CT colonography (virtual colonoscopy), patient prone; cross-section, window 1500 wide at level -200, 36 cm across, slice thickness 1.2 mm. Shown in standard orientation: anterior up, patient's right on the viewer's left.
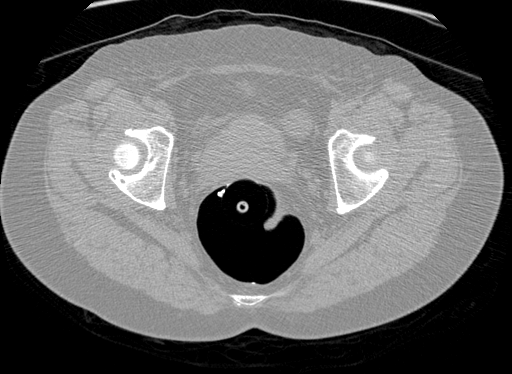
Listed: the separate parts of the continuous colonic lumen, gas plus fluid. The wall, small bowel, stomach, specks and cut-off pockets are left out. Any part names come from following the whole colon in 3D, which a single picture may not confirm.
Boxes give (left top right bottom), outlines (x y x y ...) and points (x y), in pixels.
The slice lies about 11 cm below the iliac crests. One piece of colon lumen.
Rectum near the sigmoid colon, across the midline, at (197 181 303 283): 4.5 cm wide, gas, with bright residue at its wall.
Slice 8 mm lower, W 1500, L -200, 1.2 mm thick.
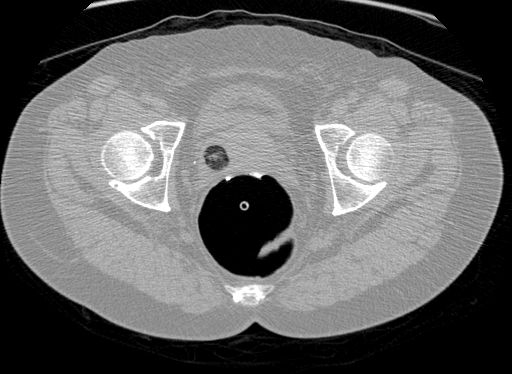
One piece of colon lumen.
Rectum, near the midline, at (199 172 291 276): 5.3 cm wide, a little fluid, tagged bright, near 380 HU, up to 6 mm deep, fluid at (247 172 265 179).
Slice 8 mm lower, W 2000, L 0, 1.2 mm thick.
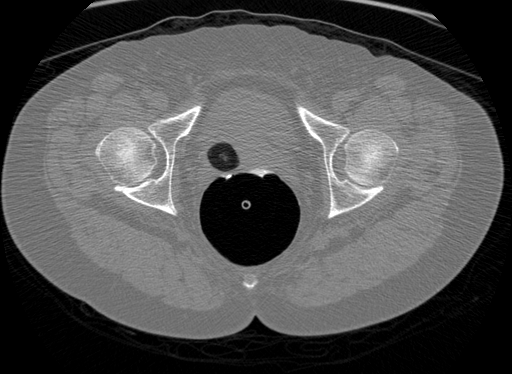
Colon lumen: one piece.
Rectum, across the midline, at (200 168 299 265): 6.4 cm wide, a little fluid, tagged bright, near 540 HU, up to 8 mm deep, fluid at (247 168 274 178).